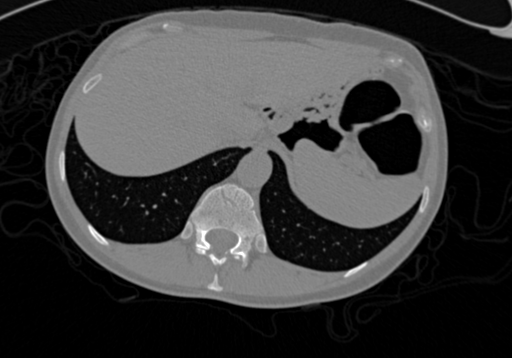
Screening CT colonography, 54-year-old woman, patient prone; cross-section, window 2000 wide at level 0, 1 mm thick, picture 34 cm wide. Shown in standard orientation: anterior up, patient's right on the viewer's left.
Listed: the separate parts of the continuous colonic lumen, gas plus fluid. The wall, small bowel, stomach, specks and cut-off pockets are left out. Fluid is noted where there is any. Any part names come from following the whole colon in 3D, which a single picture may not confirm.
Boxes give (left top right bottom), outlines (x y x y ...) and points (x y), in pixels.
Level: about 14 cm above the top of the iliac crests. 2 separate pieces of colon lumen.
Splenic flexure, on the patient's left, at outline (366 81 380 81 389 85 396 93 399 104 392 111 373 120 353 122 350 124 350 129 346 130 340 124 340 116 346 98 353 88): 2.5 cm wide. Splenic flexure, on the patient's left, at (359 114 420 173): 3.3 cm wide.